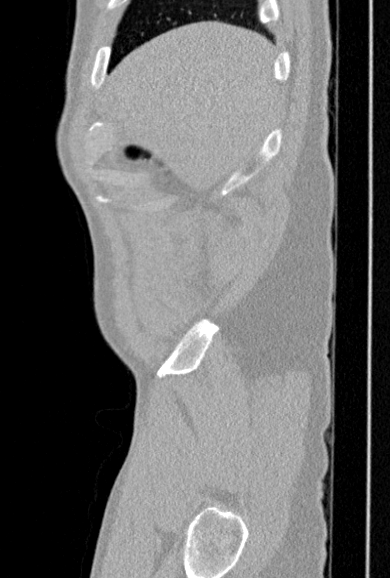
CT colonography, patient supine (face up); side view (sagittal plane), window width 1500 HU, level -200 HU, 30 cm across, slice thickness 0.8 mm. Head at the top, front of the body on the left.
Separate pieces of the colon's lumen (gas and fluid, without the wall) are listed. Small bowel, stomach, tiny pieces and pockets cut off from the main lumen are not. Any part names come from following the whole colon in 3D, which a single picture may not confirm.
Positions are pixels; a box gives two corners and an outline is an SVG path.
The plane lies 14 cm right of the midline. The open lumen of the colon shows in one place.
Hepatic flexure at x1=126 y1=147 x2=140 y2=157: 0.7 cm wide, gas only.